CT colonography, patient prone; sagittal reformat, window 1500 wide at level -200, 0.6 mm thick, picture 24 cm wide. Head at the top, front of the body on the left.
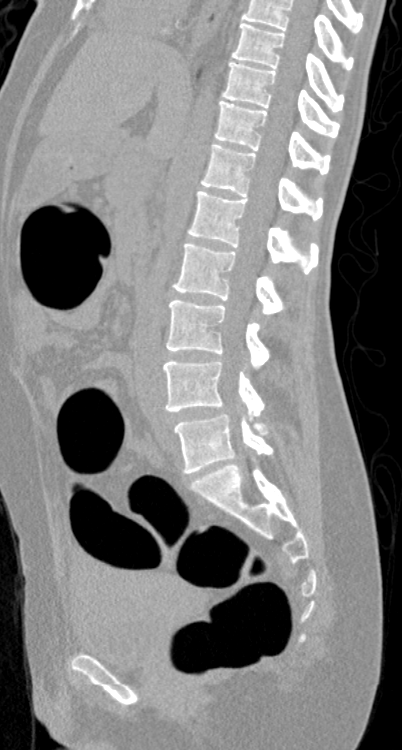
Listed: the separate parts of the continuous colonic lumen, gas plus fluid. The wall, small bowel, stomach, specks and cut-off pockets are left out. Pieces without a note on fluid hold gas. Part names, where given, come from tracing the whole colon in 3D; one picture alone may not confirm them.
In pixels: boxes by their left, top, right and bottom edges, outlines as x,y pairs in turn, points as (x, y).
The plane lies in the midline. Colon lumen: 6 pieces.
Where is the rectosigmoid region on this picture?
(l=177, t=526, r=247, b=586), 3.2 cm wide.
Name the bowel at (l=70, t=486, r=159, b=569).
Sigmoid colon, 2.8 cm wide.
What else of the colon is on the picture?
Transverse colon, (l=17, t=206, r=109, b=308), 4.5 cm wide.
Sigmoid colon, (l=57, t=388, r=123, b=473), 3.8 cm wide.
Sigmoid colon, outline (145,475,166,482,179,497,187,512,186,525,172,544,167,543,160,531,142,514,131,509,129,498,131,486), 2.3 cm wide.
Rectum, (l=172, t=582, r=290, b=672), 3.9 cm wide.